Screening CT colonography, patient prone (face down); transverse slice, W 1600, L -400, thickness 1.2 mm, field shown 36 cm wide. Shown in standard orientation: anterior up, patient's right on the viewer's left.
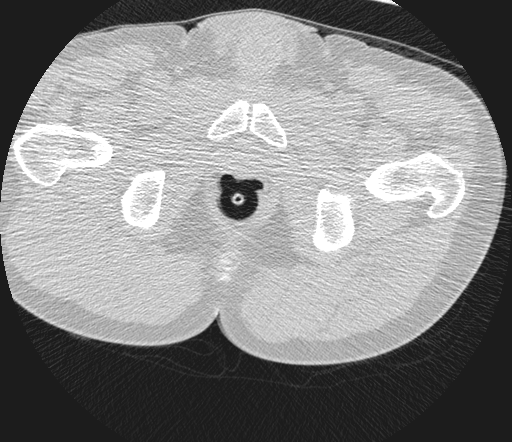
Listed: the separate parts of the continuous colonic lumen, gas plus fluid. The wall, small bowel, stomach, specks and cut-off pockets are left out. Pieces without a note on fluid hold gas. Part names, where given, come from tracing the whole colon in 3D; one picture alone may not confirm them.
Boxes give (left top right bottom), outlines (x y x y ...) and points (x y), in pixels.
Level: about 18 cm below the iliac crests. Colon lumen: one piece.
Rectum, near the midline, at outline (224 175 230 175 236 183 244 180 255 180 261 183 261 188 257 188 253 191 256 195 256 201 252 201 256 203 256 205 253 206 255 209 247 216 242 218 239 217 237 219 226 215 227 214 222 208 220 200 223 197 221 196 223 188 220 182 223 180 221 178): 2.2 cm wide.